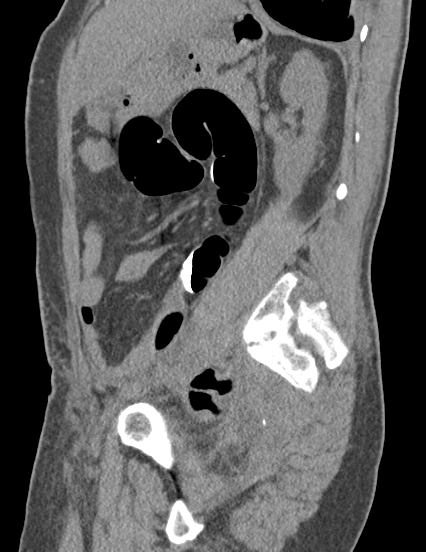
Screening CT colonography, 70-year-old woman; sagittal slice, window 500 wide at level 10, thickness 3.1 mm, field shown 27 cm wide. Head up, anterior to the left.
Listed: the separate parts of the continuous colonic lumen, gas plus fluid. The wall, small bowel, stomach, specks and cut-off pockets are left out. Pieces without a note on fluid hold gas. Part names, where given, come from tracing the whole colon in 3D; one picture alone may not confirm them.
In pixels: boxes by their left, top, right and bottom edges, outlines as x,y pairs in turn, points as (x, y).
The fluid lies against the front wall of the bowel, so the patient is prone (lying on the front).
The plane lies 4 cm left of the midline. Colon lumen: 5 pieces.
Loop of colon at outline (135,119,146,119,160,129,160,135,154,140,157,145,168,141,186,163,193,165,194,161,201,166,201,177,193,186,149,194,136,185,139,180,136,173,130,178,126,176,121,164,121,140,124,129): 2.9 cm wide. Loop of colon at outline (194,91,219,93,247,124,255,151,254,183,250,190,229,190,211,177,212,165,227,154,216,154,214,134,206,119,201,122,209,140,205,157,197,157,179,141,173,126,174,113): 2.3 cm wide. Loop of colon at outline (211,237,221,239,226,243,227,249,223,254,220,251,216,252,218,265,212,273,201,275,200,278,204,282,203,285,197,290,189,291,185,286,182,276,184,264,192,252,203,248,206,245,205,242,207,239): 1.6 cm wide, about 20% fluid, contrast-tagged, about 1110 HU, up to 8 mm deep, fluid at (l=182, t=252, r=194, b=291). Loop of colon at (l=220, t=192, r=245, b=204): 0.7 cm wide. Loop of colon at (l=223, t=207, r=238, b=218): 0.7 cm wide.